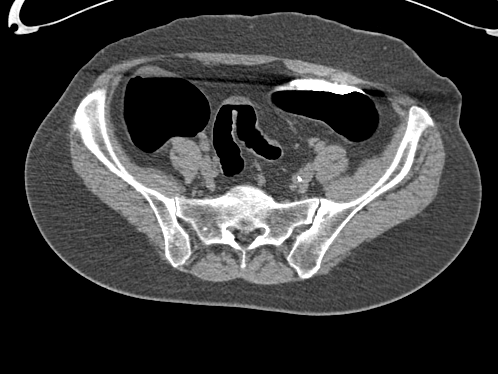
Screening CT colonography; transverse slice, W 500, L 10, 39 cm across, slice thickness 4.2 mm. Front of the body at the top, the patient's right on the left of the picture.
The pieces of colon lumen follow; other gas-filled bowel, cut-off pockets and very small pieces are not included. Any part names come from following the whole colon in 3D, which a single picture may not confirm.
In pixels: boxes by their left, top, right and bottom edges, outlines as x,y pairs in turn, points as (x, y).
Patient prone: fluid settles along the front wall.
Height: about 5 cm below the top of the iliac crests. 2 separate pieces of colon lumen.
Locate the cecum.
On the patient's right, (l=126, t=66, r=208, b=150), 4.8 cm wide, 5% of it is fluid, untagged (10 HU), up to 11 mm deep, fluid at (l=136, t=66, r=166, b=79).
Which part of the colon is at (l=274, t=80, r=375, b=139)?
Sigmoid colon near the descending colon, 3.5 cm wide, fluid fills about 20%, tagged bright, near 1290 HU, up to 12 mm deep, fluid at (l=276, t=80, r=358, b=95).